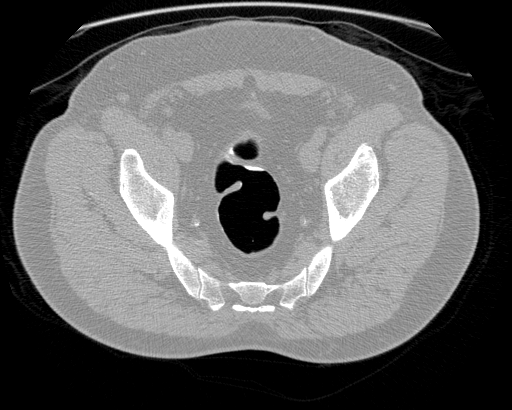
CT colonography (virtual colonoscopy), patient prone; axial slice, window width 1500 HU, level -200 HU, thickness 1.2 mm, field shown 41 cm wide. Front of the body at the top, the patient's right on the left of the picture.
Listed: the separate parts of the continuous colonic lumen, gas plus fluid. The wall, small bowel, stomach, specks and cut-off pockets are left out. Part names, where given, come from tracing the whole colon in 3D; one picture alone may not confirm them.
Pixels: a box is [left, top, right, bottom], an outline [x, y, x, y, ...], a point [x, y].
Level: about 10 cm below the iliac crests. 2 separate pieces of colon lumen.
1. Rectosigmoid region, near the midline: [216, 163, 279, 252]; 3.4 cm wide; gas-filled; some tagged residue lies along the wall.
2. Sigmoid colon, near the midline: [235, 143, 256, 158]; 1.1 cm wide; filled with gas.